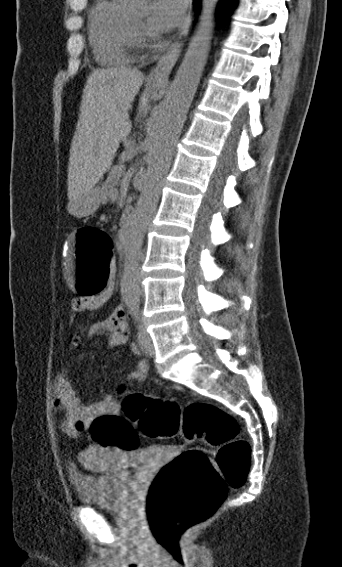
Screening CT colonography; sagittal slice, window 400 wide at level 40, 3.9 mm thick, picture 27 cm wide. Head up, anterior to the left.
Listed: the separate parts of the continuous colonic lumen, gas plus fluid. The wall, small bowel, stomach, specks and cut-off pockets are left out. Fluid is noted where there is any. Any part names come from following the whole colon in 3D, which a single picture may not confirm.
In pixels: boxes by their left, top, right and bottom edges, outlines as x,y pairs in turn, points as (x, y).
The fluid lies against the anterior wall of the bowel, so the patient is prone.
The plane lies in the midline. Colon lumen: 7 pieces.
1. Transverse colon: (l=61, t=228, r=110, b=294); 3.5 cm wide; 30% of it is fluid, not tagged, about 10 HU, up to 15 mm deep, fluid at (l=61, t=232, r=79, b=293).
2. Sigmoid colon: (l=93, t=417, r=137, b=447); 2.1 cm wide.
3. Sigmoid colon: outline (133,395,137,395,149,400,143,405,138,415,134,419,130,417,126,411,126,408,124,407,126,399); 1.4 cm wide.
4. Sigmoid colon: (l=140, t=401, r=178, b=436); 2.1 cm wide.
5. Rectum: outline (189,451,204,457,226,491,211,513,182,530,184,523,180,507,177,507,173,524,180,559,157,536,149,513,149,497,162,471); 4.1 cm wide; gas, with bright residue at its wall.
6. Sigmoid colon: (l=184, t=404, r=237, b=442); 2.1 cm wide.
7. Rectosigmoid region: (l=218, t=442, r=249, b=486); 2.4 cm wide.